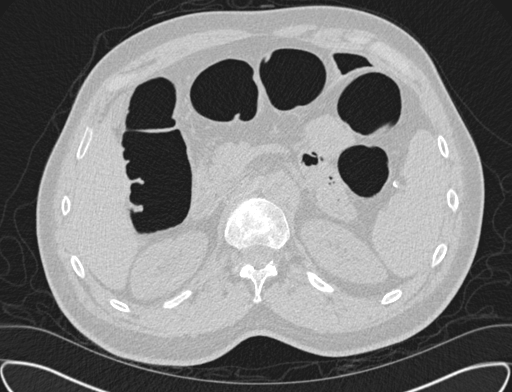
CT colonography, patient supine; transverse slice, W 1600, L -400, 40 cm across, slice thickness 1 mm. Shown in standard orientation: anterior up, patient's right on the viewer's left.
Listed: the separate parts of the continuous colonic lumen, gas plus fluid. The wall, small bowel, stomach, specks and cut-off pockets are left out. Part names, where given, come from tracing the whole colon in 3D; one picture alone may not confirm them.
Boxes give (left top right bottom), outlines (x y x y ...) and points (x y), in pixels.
The slice lies about 14 cm above the top of the iliac crests. Colon lumen: 5 pieces.
Transverse colon running into the right colic (hepatic) flexure, on the patient's right, at (122 78 190 232): 4.1 cm wide, gas only. Transverse colon, near the midline, at (190 59 257 120): 4.2 cm wide, no fluid. Transverse colon, on the patient's left, at (260 49 325 109): 4.4 cm wide, no fluid. Transverse colon near the left colic (splenic) flexure, on the patient's left, at (338 73 400 134): 4.2 cm wide, gas-filled, no fluid. Descending colon, on the patient's left, at (338 145 387 196): 3.5 cm wide, no fluid.